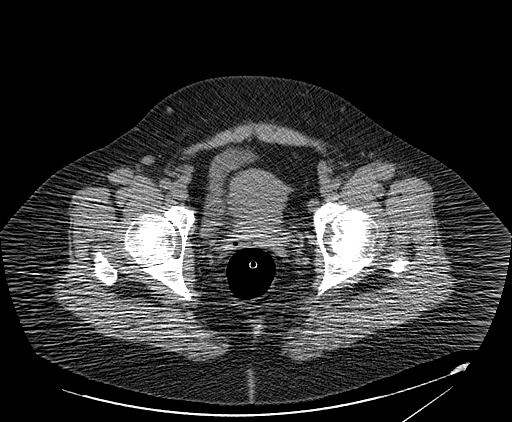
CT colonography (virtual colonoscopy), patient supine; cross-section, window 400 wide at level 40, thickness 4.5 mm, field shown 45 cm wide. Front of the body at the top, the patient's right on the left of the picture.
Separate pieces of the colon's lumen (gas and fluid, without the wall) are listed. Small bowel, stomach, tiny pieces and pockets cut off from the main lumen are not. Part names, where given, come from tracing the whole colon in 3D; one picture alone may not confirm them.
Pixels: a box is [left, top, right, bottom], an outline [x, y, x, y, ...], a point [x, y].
Height: about 15 cm below the iliac crests. Colon lumen: one piece.
| Part | Side | Place | Width | Content |
| --- | --- | --- | --- | --- |
| rectum | near the midline | [227, 249, 273, 297] | 3.4 cm | gas-filled; some tagged residue lies along the wall |